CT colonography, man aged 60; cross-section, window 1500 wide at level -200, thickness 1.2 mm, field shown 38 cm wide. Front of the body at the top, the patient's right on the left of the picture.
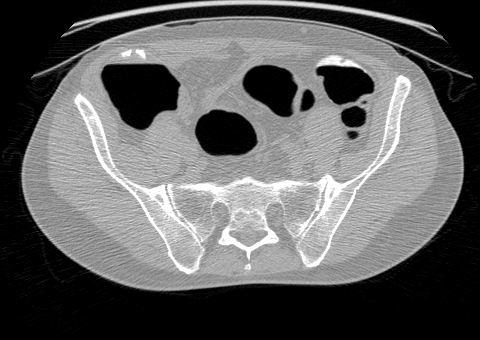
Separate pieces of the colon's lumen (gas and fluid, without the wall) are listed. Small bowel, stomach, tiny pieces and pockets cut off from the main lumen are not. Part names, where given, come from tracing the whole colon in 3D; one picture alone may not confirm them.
In pixels: boxes by their left, top, right and bottom edges, outlines as x,y pairs in turn, points as (x, y).
Patient prone: fluid settles along the anterior wall.
Level: about 6 cm below the top of the iliac crests. The open lumen of the colon shows in 6 places.
1. Cecum, on the patient's right: (l=102, t=48, r=179, b=128); 4.8 cm wide; fluid fills about 20%, near 110 HU, up to 14 mm deep, fluid at (l=103, t=48, r=159, b=65).
2. Rectosigmoid region, near the midline: (l=196, t=110, r=256, b=154); 3.4 cm wide; filled with gas.
3. Sigmoid colon, near the midline: (l=243, t=66, r=296, b=115); 3.0 cm wide; filled with gas.
4. Sigmoid colon, on the patient's left: (l=301, t=90, r=313, b=109); 0.9 cm wide; filled with gas.
5. Sigmoid colon, on the patient's left: (l=317, t=57, r=373, b=103); 3.1 cm wide; about 15% fluid, tagged bright, near 500 HU, up to 9 mm deep, fluid at (l=318, t=57, r=359, b=68).
6. Junction of the sigmoid and descending colon, on the patient's left: (l=342, t=106, r=364, b=126); 1.4 cm wide; filled with gas.